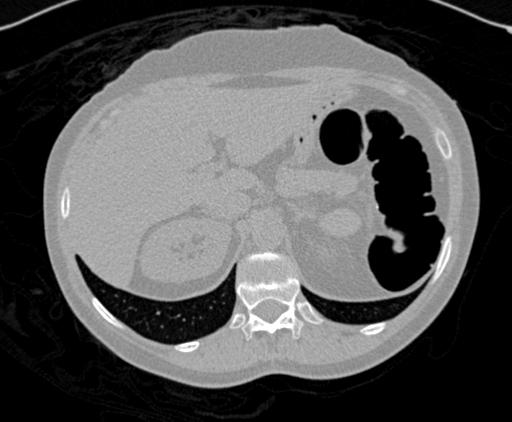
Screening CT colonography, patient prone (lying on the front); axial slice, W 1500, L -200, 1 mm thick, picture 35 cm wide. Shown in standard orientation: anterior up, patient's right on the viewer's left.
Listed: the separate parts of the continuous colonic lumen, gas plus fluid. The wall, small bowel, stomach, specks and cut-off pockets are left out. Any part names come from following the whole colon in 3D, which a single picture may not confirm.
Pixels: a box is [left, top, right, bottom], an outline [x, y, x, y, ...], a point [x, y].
Height: about 13 cm above the iliac crests. 2 separate pieces of colon lumen.
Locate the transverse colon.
On the patient's left, [320, 109, 361, 163], 2.8 cm wide, no fluid; stretch from the descending colon to the transverse colon, on the patient's left, outline [372, 111, 386, 111, 396, 120, 402, 128, 399, 139, 410, 136, 419, 143, 430, 181, 430, 190, 422, 196, 430, 196, 434, 201, 433, 209, 422, 215, 436, 216, 443, 227, 434, 261, 421, 276, 399, 290, 387, 289, 379, 282, 368, 257, 377, 236, 390, 239, 395, 254, 407, 249, 405, 234, 386, 224, 387, 217, 376, 199, 375, 185, 379, 181, 372, 173, 380, 160, 369, 159, 367, 153, 373, 133, 366, 115], 3.3 cm wide, gas-filled; some tagged residue lies along the wall.